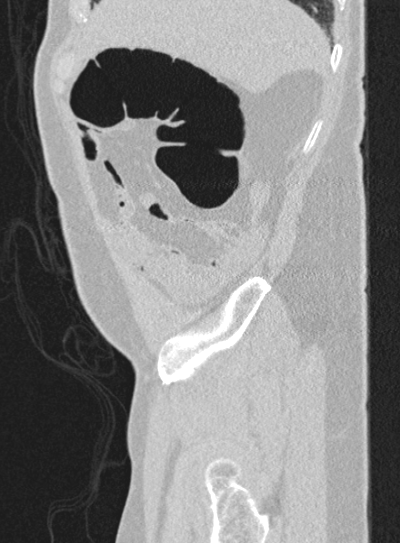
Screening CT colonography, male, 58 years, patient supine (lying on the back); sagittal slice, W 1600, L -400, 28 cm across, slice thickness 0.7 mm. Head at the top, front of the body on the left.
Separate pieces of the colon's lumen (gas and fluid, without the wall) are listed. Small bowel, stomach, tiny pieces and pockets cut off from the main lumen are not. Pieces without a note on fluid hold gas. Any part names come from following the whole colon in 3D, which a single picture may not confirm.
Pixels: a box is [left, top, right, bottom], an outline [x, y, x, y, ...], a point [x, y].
The plane lies 11 cm right of the midline. Colon lumen: one piece.
Stretch from the right colic (hepatic) flexure to the cecum at outline [110, 48, 130, 52, 151, 50, 169, 56, 172, 63, 179, 59, 213, 77, 237, 96, 243, 123, 241, 144, 237, 149, 217, 150, 224, 157, 235, 157, 237, 162, 244, 160, 248, 172, 223, 202, 209, 208, 193, 203, 157, 165, 159, 148, 187, 143, 162, 140, 157, 135, 160, 126, 176, 128, 186, 121, 172, 120, 178, 107, 163, 119, 157, 116, 158, 110, 153, 116, 130, 117, 123, 100, 123, 117, 110, 126, 96, 125, 76, 115, 70, 103, 74, 84, 90, 61, 100, 68, 96, 57]: 4.3 cm wide, almost all gas.